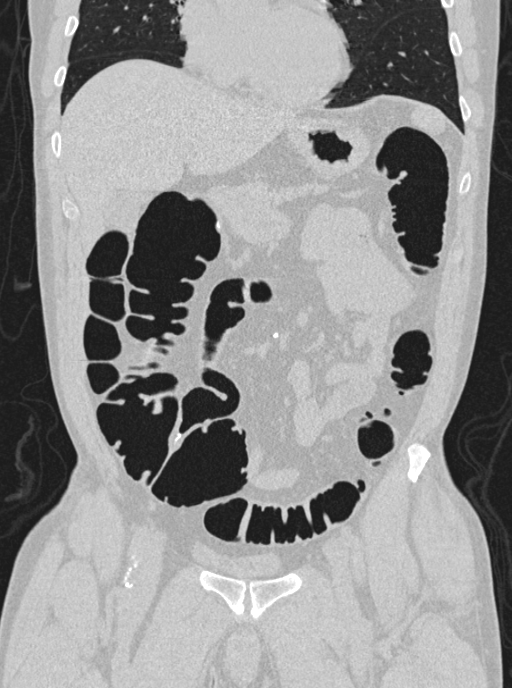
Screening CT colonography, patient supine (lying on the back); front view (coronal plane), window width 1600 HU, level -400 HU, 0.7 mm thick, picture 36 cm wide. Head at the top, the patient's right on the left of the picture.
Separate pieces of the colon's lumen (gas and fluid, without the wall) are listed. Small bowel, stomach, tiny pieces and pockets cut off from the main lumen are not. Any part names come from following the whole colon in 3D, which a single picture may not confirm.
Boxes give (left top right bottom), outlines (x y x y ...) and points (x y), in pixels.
The open lumen of the colon shows in 8 places.
1. Upper cecum or lowest ascending colon, on the patient's right: outline (153 374 171 375 176 382 173 387 154 393 139 392 137 396 142 404 152 402 150 412 159 414 163 411 163 398 173 397 177 409 166 439 167 452 148 483 150 469 144 469 138 479 128 474 126 455 117 451 122 441 118 438 113 444 108 442 97 410 102 403 125 403 123 397 112 400 108 396 119 385 131 384 137 378 129 376 147 378); 3.3 cm wide; filled with gas.
2. Right colic (hepatic) flexure running into the ascending colon, on the patient's right: outline (164 192 179 193 188 201 202 201 215 217 219 246 212 259 195 255 194 259 205 266 201 275 179 279 180 283 189 284 192 292 188 299 170 304 186 310 185 316 172 318 170 323 184 328 178 334 164 332 160 337 168 342 158 343 155 336 141 340 127 328 130 316 150 321 155 317 131 310 130 292 150 291 131 283 126 270 134 253 139 220 149 204); 4.7 cm wide; no fluid.
3. Cecum, on the patient's right: (152 419 247 506); 4.5 cm wide; gas only.
4. Sigmoid colon, near the midline: (204 498 246 539); 2.3 cm wide; filled with gas.
5. Sigmoid colon, on the patient's left: outline (359 480 363 481 364 488 358 492 358 499 348 516 332 522 324 511 322 519 325 529 320 533 313 530 311 536 305 538 296 533 292 542 287 539 276 542 272 528 269 543 255 543 251 539 247 542 247 530 255 504 262 512 266 507 272 507 274 511 278 507 284 525 290 507 295 510 301 506 311 526 312 500 340 481 357 489); 2.1 cm wide; filled with gas.
6. Sigmoid-descending junction, on the patient's left: (358 421 392 458); 2.1 cm wide; filled with gas.
7. Descending colon running into the left colic (splenic) flexure, on the patient's left: (377 127 447 267); 3.5 cm wide; no fluid.
8. Sigmoid-descending junction, on the patient's left: (391 330 431 388); 2.3 cm wide; gas only.